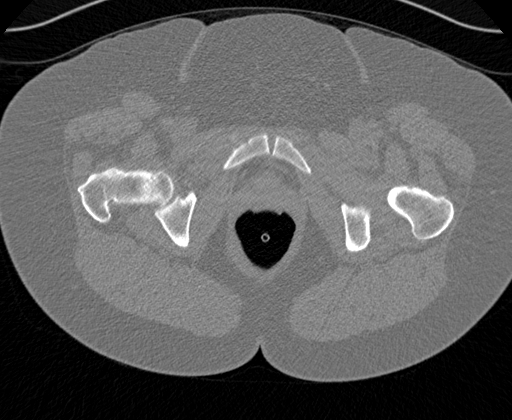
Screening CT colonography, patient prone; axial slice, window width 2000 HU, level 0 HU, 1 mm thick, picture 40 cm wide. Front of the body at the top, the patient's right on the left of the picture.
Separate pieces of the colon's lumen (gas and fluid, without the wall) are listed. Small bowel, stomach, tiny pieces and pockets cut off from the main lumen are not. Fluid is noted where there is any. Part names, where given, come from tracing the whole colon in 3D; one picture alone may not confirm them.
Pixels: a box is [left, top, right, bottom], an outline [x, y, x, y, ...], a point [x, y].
Level: about 15 cm below the iliac crests. The open lumen of the colon shows in one place.
1. Rectum, near the midline: [235, 211, 294, 267]; 3.8 cm wide.